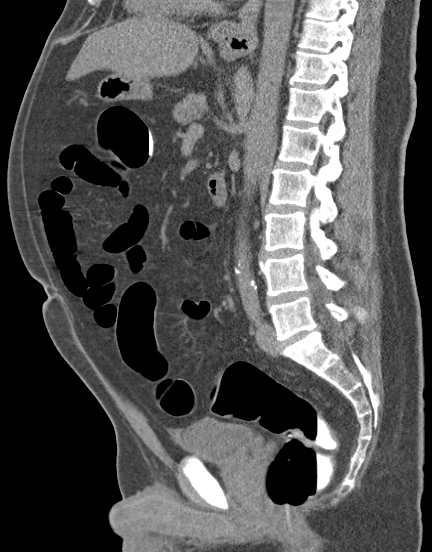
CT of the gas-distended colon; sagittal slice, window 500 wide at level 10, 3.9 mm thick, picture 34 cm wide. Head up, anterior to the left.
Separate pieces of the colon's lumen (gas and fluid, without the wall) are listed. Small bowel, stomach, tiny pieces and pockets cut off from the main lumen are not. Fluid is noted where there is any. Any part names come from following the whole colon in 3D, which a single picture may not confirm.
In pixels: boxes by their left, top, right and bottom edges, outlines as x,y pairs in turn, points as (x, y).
Patient supine (lying on the back): fluid settles along the back wall.
The plane lies 1 cm left of the midline. 5 separate pieces of colon lumen.
1. Transverse colon: (l=98, t=108, r=152, b=165); 3.0 cm wide; fluid fills about 5%, tagged (460 HU), up to 5 mm deep, fluid at (l=147, t=135, r=152, b=158).
2. Sigmoid colon: (l=118, t=284, r=165, b=377); 2.7 cm wide.
3. Sigmoid colon: (l=162, t=381, r=192, b=414); 2.1 cm wide.
4. Rectum near the sigmoid colon: outline (238,363,256,369,304,401,325,423,331,439,310,437,300,426,274,431,262,424,262,413,246,419,235,415,233,410,223,414,214,411,224,374); 3.7 cm wide; 5% of it is fluid, tagged (460 HU), up to 14 mm deep, fluid at (l=314, t=416, r=331, b=440).
5. Rectum: (l=268, t=440, r=332, b=504); 3.7 cm wide; 20% of it is fluid, tagged bright, near 430 HU, up to 16 mm deep, fluid at (l=312, t=453, r=332, b=494).